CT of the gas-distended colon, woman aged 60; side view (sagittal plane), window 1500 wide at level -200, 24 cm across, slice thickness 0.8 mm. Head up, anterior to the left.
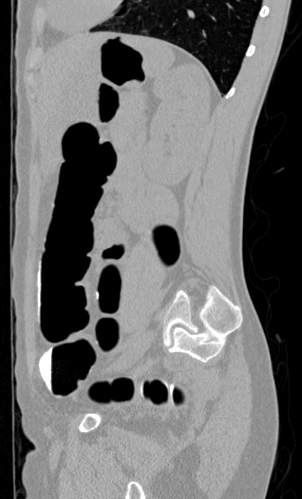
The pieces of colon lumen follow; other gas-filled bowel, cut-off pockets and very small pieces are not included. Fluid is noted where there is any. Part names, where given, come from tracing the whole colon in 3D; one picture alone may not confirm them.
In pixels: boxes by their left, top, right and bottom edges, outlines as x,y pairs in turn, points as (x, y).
The fluid lies against the anterior wall of the bowel, so the patient is prone (lying on the front).
The plane lies 5 cm left of the midline. 8 separate pieces of colon lumen.
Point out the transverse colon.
Outline (78,123,91,125,99,144,111,144,115,165,100,185,102,193,89,218,92,246,85,254,90,259,88,266,81,279,73,283,83,288,87,323,65,338,51,341,41,328,38,272,46,250,61,166,66,161,62,140,67,130), 3.5 cm wide, under 5% fluid, tagged bright, near 650 HU, up to 3 mm deep, fluid at (l=38, t=266, r=41, b=284).
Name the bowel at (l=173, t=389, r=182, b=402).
Sigmoid colon, 0.6 cm wide, gas-filled; some tagged residue lies along the wall.
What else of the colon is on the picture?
Sigmoid colon near the descending colon, (l=40, t=340, r=95, b=395), 3.2 cm wide, fluid fills about 15%, tagged (1190 HU), up to 10 mm deep, fluid at (l=40, t=349, r=52, b=389).
Sigmoid colon, (l=89, t=378, r=133, b=402), 1.7 cm wide.
Sigmoid colon, (l=96, t=318, r=117, b=349), 1.7 cm wide.
Sigmoid colon, (l=98, t=265, r=120, b=313), 1.7 cm wide.
Sigmoid colon, (l=144, t=380, r=166, b=403), 1.5 cm wide, gas, with bright residue at its wall.
Descending colon, (l=154, t=225, r=179, b=264), 1.7 cm wide.